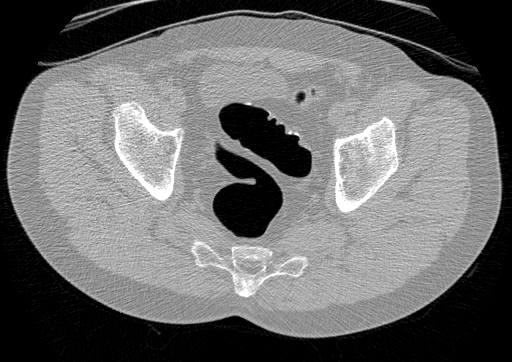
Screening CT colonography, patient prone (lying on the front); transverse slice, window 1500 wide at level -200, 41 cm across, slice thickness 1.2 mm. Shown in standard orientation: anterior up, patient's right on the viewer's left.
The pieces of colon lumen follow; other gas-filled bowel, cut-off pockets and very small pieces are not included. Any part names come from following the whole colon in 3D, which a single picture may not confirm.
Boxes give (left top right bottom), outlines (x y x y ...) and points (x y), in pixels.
Level: about 11 cm below the top of the iliac crests. 2 separate pieces of colon lumen.
1. Rectum near the sigmoid colon, near the midline: outline (218 147 260 168 279 188 280 206 260 235 236 234 224 225 214 211 213 202 221 189 236 183 254 185 257 181 252 176 238 177 230 172 217 158 216 153 221 149); 4.0 cm wide; gas only.
2. Sigmoid colon, near the midline: outline (231 104 261 109 268 114 268 121 274 119 276 126 283 126 286 135 296 136 298 146 310 154 308 172 303 176 289 175 264 156 244 146 238 138 232 138 222 127 219 117 221 110); 2.9 cm wide; gas, with bright residue at its wall.